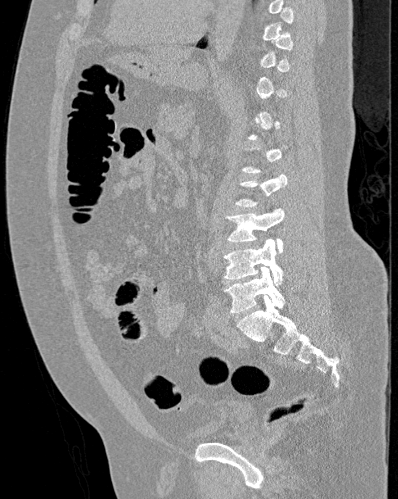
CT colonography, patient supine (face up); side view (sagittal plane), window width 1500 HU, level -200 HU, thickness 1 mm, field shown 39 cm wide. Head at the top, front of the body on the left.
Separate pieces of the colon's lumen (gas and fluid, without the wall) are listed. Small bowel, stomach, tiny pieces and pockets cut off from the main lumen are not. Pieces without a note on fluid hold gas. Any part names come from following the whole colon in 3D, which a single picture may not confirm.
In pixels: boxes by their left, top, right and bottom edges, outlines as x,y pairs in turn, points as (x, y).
The plane lies 2 cm left of the midline. The open lumen of the colon shows in 8 places.
1. Transverse colon near the left colic (splenic) flexure: (l=67, t=66, r=119, b=205); 3.9 cm wide.
2. Transverse colon: (l=73, t=213, r=89, b=222); 0.9 cm wide.
3. Transverse colon near the left colic (splenic) flexure: (l=119, t=81, r=124, b=100); 0.5 cm wide.
4. Sigmoid colon: outline (158,376,171,383,171,391,174,396,179,394,180,399,174,405,166,408,161,408,156,403,156,400,153,397,147,395,145,388,149,386); 2.1 cm wide.
5. Upper rectum or lowest sigmoid colon: (l=200, t=357, r=227, b=383); 2.3 cm wide.
6. Upper rectum or lowest sigmoid colon: (l=231, t=366, r=268, b=394); 2.7 cm wide.
7. Rectum: (l=270, t=410, r=286, b=420); 0.7 cm wide.
8. Rectum: (l=288, t=405, r=302, b=412); 0.5 cm wide.